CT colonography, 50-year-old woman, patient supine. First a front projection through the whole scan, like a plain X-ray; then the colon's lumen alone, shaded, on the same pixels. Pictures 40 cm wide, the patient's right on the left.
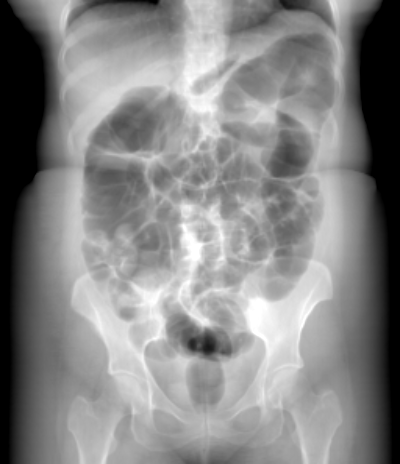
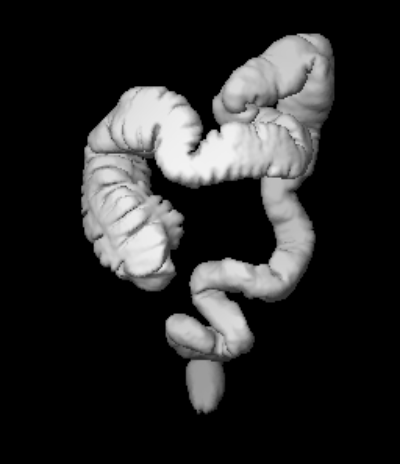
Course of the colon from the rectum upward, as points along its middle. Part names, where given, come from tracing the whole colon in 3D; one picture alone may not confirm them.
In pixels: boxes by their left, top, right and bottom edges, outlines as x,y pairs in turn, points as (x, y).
Rectum: (204, 404), (201, 383), (208, 349), (211, 344).
Upper rectum or lowest sigmoid colon: (211, 344), (205, 342), (178, 330).
Sigmoid colon: (178, 330), (196, 335), (227, 344), (242, 338), (220, 312), (201, 286), (227, 276), (241, 275).
Sigmoid-descending junction: (241, 275), (274, 289), (292, 263), (297, 252).
Descending colon: (297, 252), (289, 215), (283, 180), (300, 150), (303, 111), (316, 79).
Left colic (splenic) flexure: (316, 79), (301, 55), (270, 78).
Transverse colon: (270, 78), (238, 91), (231, 118), (268, 130), (297, 145), (282, 159), (248, 157), (210, 165), (177, 158), (171, 123), (139, 119).
Hepatic flexure: (139, 119), (128, 133), (117, 161).
Ascending colon: (117, 161), (115, 176).
Upper cecum or lowest ascending colon: (115, 176), (108, 202).
Cecum: (108, 202), (134, 226), (143, 229).
Length along the centre, lowest rectum to cecum: 141 cm. Gas 2,010 mL, fluid 60 mL. The lumen is widest in the cecum (5.2 cm). The splenic flexure is 20 cm and the hepatic flexure 12 cm above the top of the iliac crests.